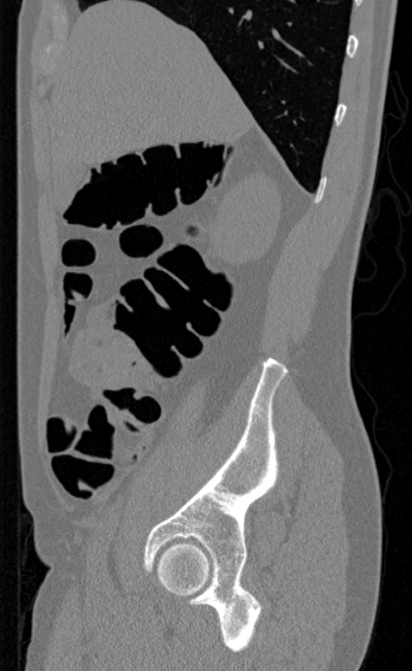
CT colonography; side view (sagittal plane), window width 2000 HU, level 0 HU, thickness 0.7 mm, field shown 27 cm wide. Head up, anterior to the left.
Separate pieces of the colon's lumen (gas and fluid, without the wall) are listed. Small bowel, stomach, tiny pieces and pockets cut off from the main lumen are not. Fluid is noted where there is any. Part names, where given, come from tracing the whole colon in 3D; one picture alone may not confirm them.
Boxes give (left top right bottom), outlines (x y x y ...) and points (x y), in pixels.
Patient prone: fluid settles along the anterior wall.
The plane lies 7 cm right of the midline. 2 separate pieces of colon lumen.
Transverse colon running into the right colic (hepatic) flexure at outline (199 142 203 148 223 146 223 165 205 179 204 191 191 203 183 203 178 186 173 190 175 206 162 215 153 211 149 201 143 216 129 223 117 219 111 228 104 222 97 227 70 223 64 217 79 190 91 182 92 169 101 173 102 164 116 165 119 158 128 154 138 155 145 165 143 153 159 146 172 147 179 159 182 143): 3.7 cm wide. Cecum near the ascending colon at outline (182 245 194 249 213 275 224 276 230 286 230 297 224 310 205 298 201 300 219 317 213 333 203 335 189 321 184 324 201 343 201 350 187 357 172 344 169 348 180 364 176 374 160 374 144 354 112 351 109 342 102 345 75 333 85 325 96 305 110 302 108 295 119 292 135 279 141 279 160 307 170 310 144 273 154 267 188 292 190 288 181 278 158 263 163 254): 4.1 cm wide, about 20% fluid, not tagged, about 20 HU, fluid at outline (120 289 120 294 124 296 127 303 121 300 117 301 114 311 116 323 113 327 131 337 143 354 138 356 134 356 132 353 123 354 112 351 109 348 111 346 109 342 107 345 102 345 95 340 89 340 86 336 75 333 76 329 85 325 85 320 96 305 110 302 107 296 119 292).